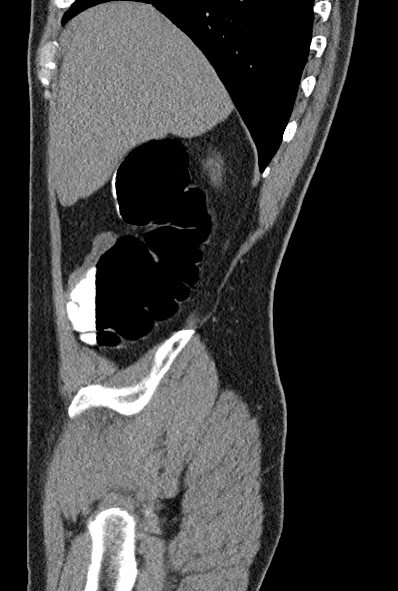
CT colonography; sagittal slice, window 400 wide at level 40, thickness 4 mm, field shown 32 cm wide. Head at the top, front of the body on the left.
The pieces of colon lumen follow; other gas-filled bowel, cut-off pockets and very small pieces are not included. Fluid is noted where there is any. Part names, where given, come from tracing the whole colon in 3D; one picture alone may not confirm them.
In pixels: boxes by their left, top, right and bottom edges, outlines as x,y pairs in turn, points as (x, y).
Position: prone (lying on the front), as the fluid layers on the front side.
The plane lies 11 cm right of the midline. 2 separate pieces of colon lumen.
Ascending colon running into the cecum at outline (161,228,203,231,196,247,199,259,192,264,195,279,192,283,179,281,187,294,182,298,174,295,173,309,163,318,156,317,148,304,142,304,151,322,137,337,99,324,97,332,111,333,115,340,100,342,97,332,94,341,86,339,84,336,89,333,74,327,66,305,75,285,87,275,92,259,112,244,115,247,122,238,130,237,143,247,153,263,162,266,162,258,146,237): 5.3 cm wide, about 20% fluid, tagged (600 HU), fluid at (l=66, t=251, r=107, b=341). Hepatic flexure running into the ascending colon at (l=111, t=141, r=206, b=227): 5.1 cm wide, a trace of fluid.